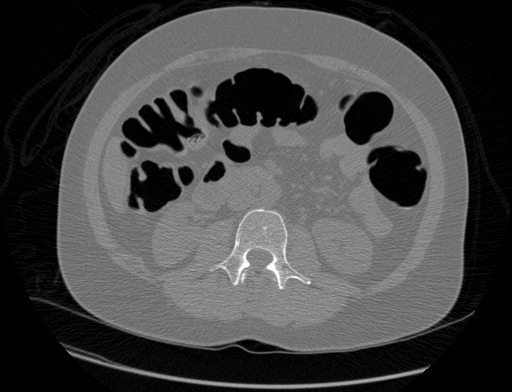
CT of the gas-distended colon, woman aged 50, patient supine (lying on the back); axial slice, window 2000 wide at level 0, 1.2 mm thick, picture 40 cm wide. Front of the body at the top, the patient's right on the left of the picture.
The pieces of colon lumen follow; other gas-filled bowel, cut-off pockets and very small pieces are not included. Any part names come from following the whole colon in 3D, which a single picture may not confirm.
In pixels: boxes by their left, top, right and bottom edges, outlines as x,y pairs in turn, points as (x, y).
Level: about 7 cm above the top of the iliac crests. Colon lumen: 8 pieces.
Cecum-ascending junction, on the patient's right, at (l=122, t=142, r=135, b=156): 0.7 cm wide, gas-filled, no fluid. Cecum near the ascending colon, on the patient's right, at outline (156,99,163,100,177,123,186,127,188,125,187,116,192,120,191,126,199,130,189,136,178,132,176,136,181,145,180,149,175,149,163,142,157,142,151,146,139,145,123,132,124,123,131,118,136,119,143,128,151,133,150,126,139,114,139,111,147,105,163,118,164,116,155,102): 2.0 cm wide, no fluid. Ascending colon, on the patient's right, at outline (145,161,156,164,159,169,171,169,172,179,180,190,175,198,169,199,159,208,151,211,145,207,144,199,135,193,137,207,129,204,132,192,132,171,135,169,139,182,145,181,148,176,142,167): 2.4 cm wide, no fluid. Cecum, on the patient's right, at (l=170, t=90, r=186, b=112): 1.0 cm wide, filled with gas. Ascending colon, on the patient's right, at (l=179, t=167, r=192, b=184): 0.9 cm wide, filled with gas. Transverse colon, across the midline, at (l=207, t=68, r=316, b=126): 3.3 cm wide, gas-filled, no fluid. Transverse colon, on the patient's left, at (l=344, t=92, r=392, b=143): 3.0 cm wide, no fluid. Descending colon, on the patient's left, at (l=368, t=147, r=425, b=205): 3.3 cm wide, filled with gas.
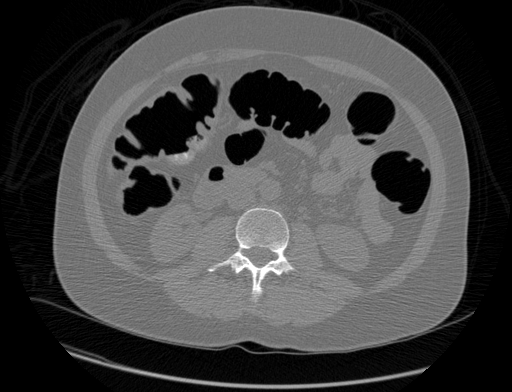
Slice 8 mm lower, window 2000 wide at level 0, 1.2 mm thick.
6 separate pieces of colon lumen.
Cecum-ascending junction, on the patient's right, at (l=113, t=157, r=124, b=168): 0.6 cm wide, gas-filled, no fluid. Cecum near the ascending colon, on the patient's right, at outline (201,74,215,87,216,101,211,109,213,116,205,114,204,123,197,120,196,133,185,139,189,152,187,160,170,158,162,147,157,154,144,153,136,158,116,149,116,140,122,136,136,149,143,148,126,123,145,107,152,108,167,92,191,110,189,102,194,98,182,83): 3.6 cm wide, about 5% fluid, tagged (240 HU), up to 9 mm deep, fluid at (l=169, t=150, r=189, b=161). Ascending colon, on the patient's right, at (l=124, t=167, r=171, b=214): 2.4 cm wide, gas only. Transverse colon, near the midline, at outline (258,70,266,71,267,78,277,72,287,81,296,82,303,91,315,93,320,98,317,107,325,104,328,108,326,120,313,132,305,129,302,136,291,137,283,132,291,123,288,120,280,129,273,127,277,117,274,114,270,115,269,125,257,123,258,114,252,106,248,108,249,117,241,117,230,102,231,89,244,75): 3.0 cm wide, no fluid. Transverse colon, on the patient's left, at (l=348, t=92, r=394, b=134): 3.1 cm wide, gas only. Descending colon, on the patient's left, at (l=372, t=151, r=429, b=212): 3.2 cm wide, gas-filled, no fluid.
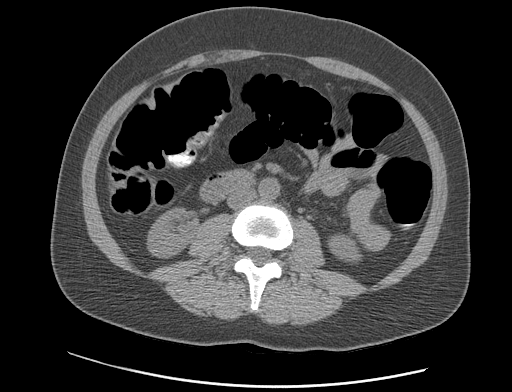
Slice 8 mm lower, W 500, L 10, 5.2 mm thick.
6 separate pieces of colon lumen.
Cecum near the ascending colon, on the patient's right, at outline (207,70,224,76,228,109,221,106,206,128,185,135,186,163,169,160,163,147,159,151,161,166,148,158,146,166,134,162,124,168,110,159,113,153,132,162,117,139,136,108,144,106,155,112,157,90,170,100,186,76,204,75): 3.5 cm wide, 5% of it is fluid, tagged bright, near 290 HU, up to 12 mm deep, fluid at (l=167, t=149, r=186, b=164). Ascending colon, on the patient's right, at outline (131,178,133,178,133,183,135,185,145,185,147,183,147,202,142,209,137,211,135,211,129,205,126,205,122,211,118,210,114,205,113,198,118,194,118,191,124,192,128,189): 1.7 cm wide, no fluid. Ascending colon, on the patient's right, at (l=156, t=183, r=171, b=201): 1.1 cm wide, filled with gas. Transverse colon, on the patient's left, at outline (270,76,279,80,279,90,291,81,297,90,310,89,327,101,330,116,321,123,327,127,327,137,318,137,313,147,307,147,301,142,305,134,303,131,297,134,294,141,283,134,281,128,286,124,283,119,277,125,271,121,272,114,268,111,266,118,258,116,256,108,249,101,248,90,256,78,261,78,260,90): 3.3 cm wide, filled with gas. Transverse colon, on the patient's left, at (l=353, t=96, r=401, b=146): 2.9 cm wide, gas only. Descending colon, on the patient's left, at (l=379, t=160, r=430, b=226): 2.6 cm wide, a little fluid, contrast-tagged, about 290 HU, up to 4 mm deep, fluid at (l=401, t=222, r=412, b=226).